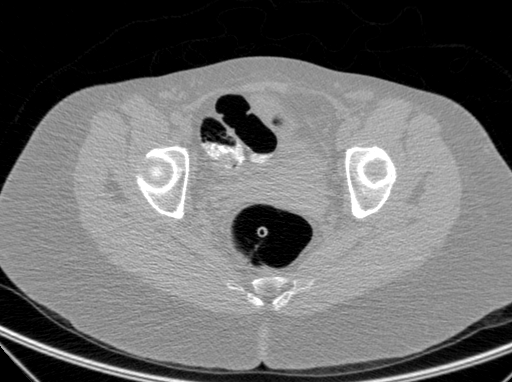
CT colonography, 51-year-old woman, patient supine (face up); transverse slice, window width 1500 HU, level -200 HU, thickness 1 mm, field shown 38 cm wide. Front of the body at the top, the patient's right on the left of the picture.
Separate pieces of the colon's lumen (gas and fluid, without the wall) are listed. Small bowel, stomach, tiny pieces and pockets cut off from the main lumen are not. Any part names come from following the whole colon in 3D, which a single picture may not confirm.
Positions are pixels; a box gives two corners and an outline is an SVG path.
Level: about 10 cm below the top of the iliac crests. One piece of colon lumen.
1. Rectum near the sigmoid colon, near the midline: x1=234 y1=205 x2=311 y2=266; 3.2 cm wide; filled with gas.
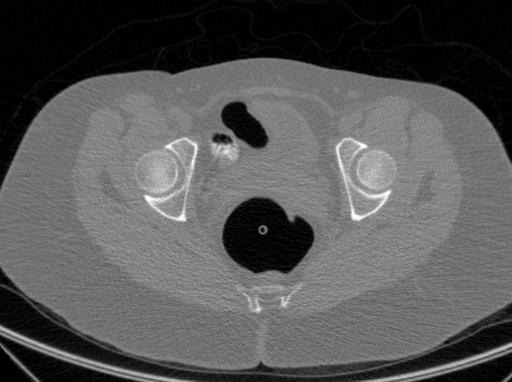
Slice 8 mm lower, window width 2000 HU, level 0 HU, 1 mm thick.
One piece of colon lumen.
1. Rectum near the sigmoid colon, across the midline: x1=223 y1=199 x2=312 y2=272; 4.9 cm wide; gas only.
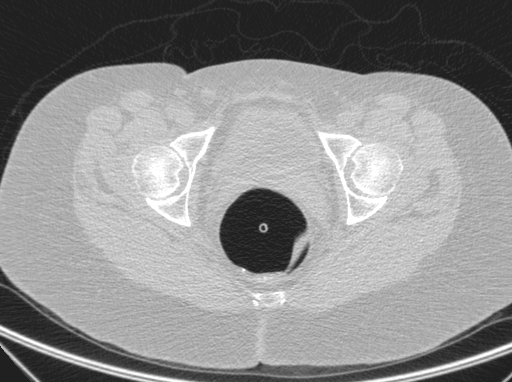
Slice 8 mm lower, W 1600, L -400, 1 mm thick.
One piece of colon lumen.
1. Rectum, near the midline: x1=220 y1=189 x2=305 y2=272; 5.4 cm wide; no fluid.